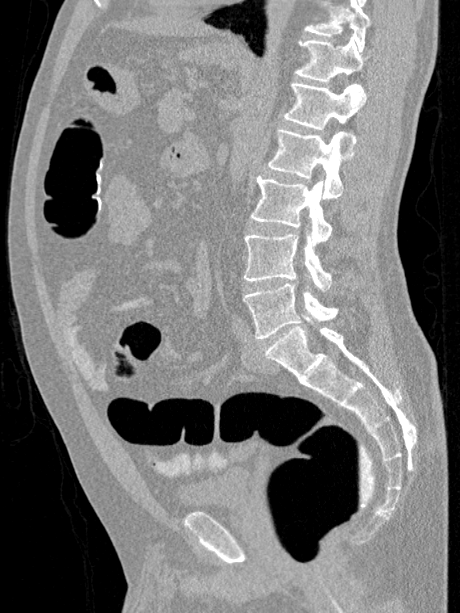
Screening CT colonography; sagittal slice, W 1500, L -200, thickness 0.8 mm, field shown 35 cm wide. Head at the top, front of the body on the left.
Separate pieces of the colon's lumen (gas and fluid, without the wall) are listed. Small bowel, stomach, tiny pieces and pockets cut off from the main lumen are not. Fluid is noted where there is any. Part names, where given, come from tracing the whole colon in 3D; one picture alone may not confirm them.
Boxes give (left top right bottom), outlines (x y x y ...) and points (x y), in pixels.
The fluid lies against the back wall of the bowel, so the patient is supine.
The plane lies 2 cm left of the midline. The open lumen of the colon shows in 5 places.
Transverse colon at (44 127 103 237): 4.0 cm wide, under 5% fluid, tagged (540 HU), fluid at (95 171 100 185) and (91 188 101 205). Sigmoid colon at (108 398 213 444): 2.9 cm wide. Sigmoid colon at (120 322 160 359): 2.3 cm wide. Sigmoid colon near the rectum at (220 392 321 445): 3.5 cm wide. Rectum at outline (331 425 350 434 355 445 364 446 371 459 373 490 362 510 356 510 318 539 314 557 298 561 280 540 268 486 272 473 283 463 294 458 310 459 312 455 300 451 299 446 320 428): 5.9 cm wide, about 10% fluid, tagged bright, near 370 HU, up to 14 mm deep, fluid at (356 445 374 510).